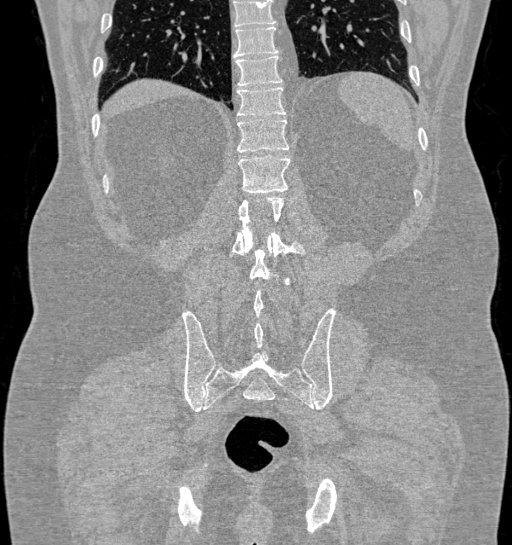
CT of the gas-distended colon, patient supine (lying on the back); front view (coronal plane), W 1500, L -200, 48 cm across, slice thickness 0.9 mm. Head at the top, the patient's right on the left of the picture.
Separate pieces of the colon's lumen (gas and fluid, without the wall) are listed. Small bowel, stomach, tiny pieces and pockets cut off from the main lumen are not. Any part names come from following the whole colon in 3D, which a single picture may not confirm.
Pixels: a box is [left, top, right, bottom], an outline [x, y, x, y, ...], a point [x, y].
One piece of colon lumen.
Rectum, near the midline, at outline [246, 416, 274, 420, 288, 436, 286, 443, 281, 446, 274, 446, 259, 439, 256, 443, 271, 455, 271, 459, 260, 469, 252, 471, 236, 464, 228, 455, 226, 448, 230, 432]: 2.9 cm wide, filled with gas.